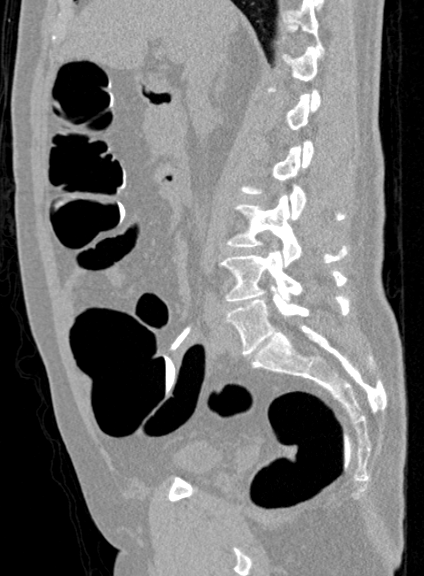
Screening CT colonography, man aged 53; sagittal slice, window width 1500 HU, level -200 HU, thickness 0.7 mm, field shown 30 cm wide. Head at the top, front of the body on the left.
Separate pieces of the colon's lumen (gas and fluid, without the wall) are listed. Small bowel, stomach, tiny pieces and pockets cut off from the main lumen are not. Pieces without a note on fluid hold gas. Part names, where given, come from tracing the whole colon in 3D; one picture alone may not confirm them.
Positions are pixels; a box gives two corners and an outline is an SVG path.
The fluid lies against the back wall of the bowel, so the patient is supine.
The plane lies 2 cm right of the midline. Colon lumen: 7 pieces.
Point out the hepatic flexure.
x1=53 y1=61 x2=113 y2=123, 3.7 cm wide, 5% of it is fluid, tagged (430 HU), up to 6 mm deep, fluid at x1=106 y1=82 x2=113 y2=106; x1=89 y1=112 x2=111 y2=129, 0.9 cm wide.
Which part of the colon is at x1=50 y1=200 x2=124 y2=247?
Transverse colon, 3.0 cm wide, 5% of it is fluid, contrast-tagged, about 1030 HU, up to 6 mm deep, fluid at x1=117 y1=203 x2=124 y2=222.
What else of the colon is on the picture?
Transverse colon, x1=49 y1=135 x2=125 y2=193, 3.2 cm wide, a little fluid, contrast-tagged, about 380 HU, up to 7 mm deep, fluid at x1=116 y1=183 x2=125 y2=190.
Cecum, x1=70 y1=308 x2=174 y2=436, 5.0 cm wide, a little fluid, tagged bright, near 1080 HU, up to 9 mm deep, fluid at x1=162 y1=355 x2=174 y2=392.
Sigmoid colon, x1=208 y1=385 x2=251 y2=415, 1.9 cm wide.
Rectum near the sigmoid colon, outline M293 392L308 393L331 410L349 440L348 466L309 498L288 506L258 505L251 497V485L259 471L279 459L293 463L297 459L299 446L280 442L268 414L275 399Z, 3.6 cm wide, 5% of it is fluid, tagged (500 HU), up to 8 mm deep, fluid at x1=341 y1=429 x2=351 y2=470.